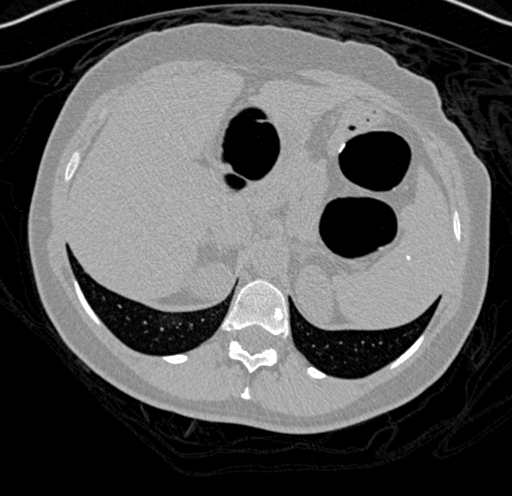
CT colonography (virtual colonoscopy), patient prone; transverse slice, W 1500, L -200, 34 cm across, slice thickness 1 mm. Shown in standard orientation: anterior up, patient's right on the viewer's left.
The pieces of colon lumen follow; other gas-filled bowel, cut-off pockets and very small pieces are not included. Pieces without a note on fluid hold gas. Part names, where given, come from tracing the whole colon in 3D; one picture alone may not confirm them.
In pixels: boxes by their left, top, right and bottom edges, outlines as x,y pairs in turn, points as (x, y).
Height: about 14 cm above the top of the iliac crests. The open lumen of the colon shows in 4 places.
1. Transverse colon running into the right colic (hepatic) flexure, near the midline: (l=223, t=108, r=279, b=179); 3.5 cm wide.
2. Right colic (hepatic) flexure, near the midline: (l=226, t=174, r=244, b=188); 0.8 cm wide.
3. Descending colon near the splenic flexure, on the patient's left: (l=320, t=198, r=396, b=257); 4.0 cm wide.
4. Splenic flexure running into the transverse colon, on the patient's left: (l=339, t=132, r=410, b=190); 3.9 cm wide.
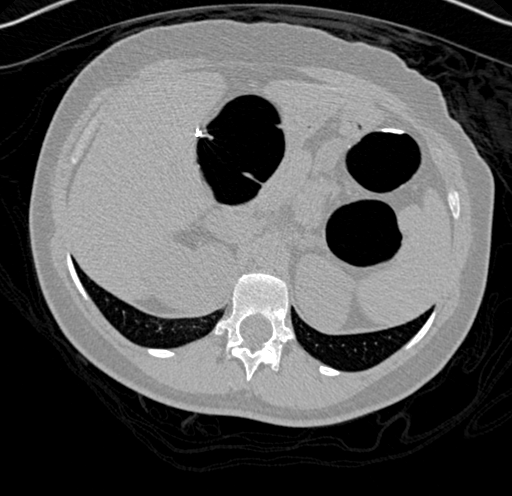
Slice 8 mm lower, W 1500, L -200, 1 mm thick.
3 separate pieces of colon lumen.
1. Transverse colon running into the right colic (hepatic) flexure, near the midline: (l=197, t=95, r=284, b=204); 4.3 cm wide.
2. Descending colon near the splenic flexure, on the patient's left: (l=326, t=200, r=401, b=265); 4.3 cm wide.
3. Transverse colon near the splenic flexure, on the patient's left: (l=346, t=128, r=420, b=192); 3.9 cm wide; a little fluid, contrast-tagged, about 1180 HU, up to 5 mm deep, fluid at (l=381, t=128, r=403, b=134).
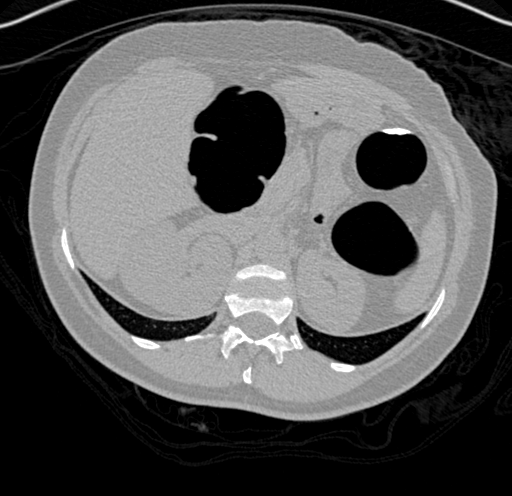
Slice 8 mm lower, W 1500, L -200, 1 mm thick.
3 separate pieces of colon lumen.
1. Transverse colon running into the right colic (hepatic) flexure, near the midline: (l=188, t=87, r=285, b=212); 4.5 cm wide.
2. Descending colon, on the patient's left: (l=332, t=202, r=416, b=274); 4.4 cm wide.
3. Transverse colon near the splenic flexure, on the patient's left: (l=357, t=128, r=426, b=189); 3.8 cm wide; fluid fills about 5%, tagged bright, near 1580 HU, up to 5 mm deep, fluid at (l=383, t=128, r=410, b=135).